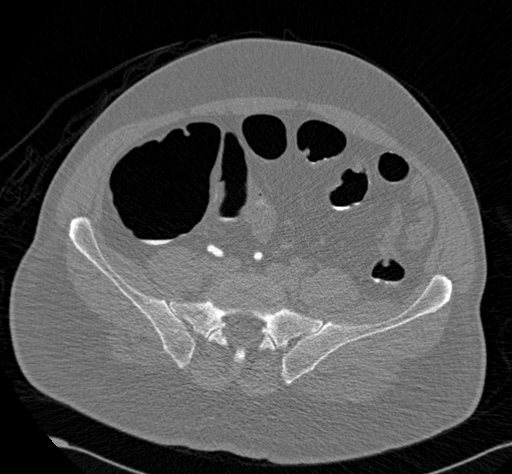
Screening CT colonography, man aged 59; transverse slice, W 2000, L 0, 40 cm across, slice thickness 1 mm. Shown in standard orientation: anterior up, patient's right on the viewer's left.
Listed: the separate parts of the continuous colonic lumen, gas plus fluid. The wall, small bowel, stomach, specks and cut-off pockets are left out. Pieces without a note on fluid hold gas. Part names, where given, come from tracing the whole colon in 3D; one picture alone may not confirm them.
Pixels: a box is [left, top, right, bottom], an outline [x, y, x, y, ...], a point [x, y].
Position: supine (face up), as the fluid layers on the back side.
Height: about 4 cm below the top of the iliac crests. 7 separate pieces of colon lumen.
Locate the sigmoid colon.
Near the midline, [243, 115, 285, 158], 3.0 cm wide; on the patient's left, [297, 120, 345, 161], 2.6 cm wide; on the patient's left, [330, 169, 367, 209], 1.9 cm wide, 10% of it is fluid, tagged (660 HU), fluid at [338, 201, 360, 209]; on the patient's left, [379, 153, 408, 180], 2.0 cm wide.
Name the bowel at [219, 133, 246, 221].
Stretch from the ascending colon to the cecum, 1.9 cm wide, 5% of it is fluid, contrast-tagged, about 360 HU, up to 5 mm deep, fluid at [219, 216, 236, 221].
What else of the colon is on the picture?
Ascending colon near the cecum, on the patient's right, [110, 123, 219, 244], 7.3 cm wide, a little fluid, contrast-tagged, about 790 HU, up to 5 mm deep, fluid at [142, 239, 170, 244].
Junction of the sigmoid and descending colon, on the patient's left, [372, 260, 403, 284], 1.4 cm wide, 15% of it is fluid, tagged (350 HU), up to 4 mm deep, fluid at [374, 277, 384, 281] and [386, 280, 397, 284].
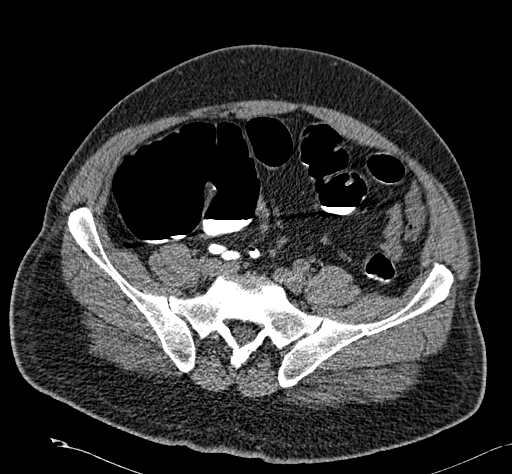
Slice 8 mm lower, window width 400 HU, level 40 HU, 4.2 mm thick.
The open lumen of the colon shows in 6 places.
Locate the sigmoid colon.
Near the midline, [248, 119, 290, 164], 2.9 cm wide; on the patient's left, outline [322, 125, 326, 125, 338, 136, 338, 140, 330, 149, 329, 154, 333, 155, 341, 151, 344, 153, 346, 160, 341, 168, 317, 176, 312, 173, 311, 165, 303, 160, 302, 144, 309, 139, 314, 128], 2.1 cm wide; on the patient's left, outline [341, 175, 344, 175, 345, 178, 341, 183, 343, 187, 348, 188, 355, 183, 359, 183, 363, 185, 365, 189, 357, 203, 346, 213, 326, 210, 323, 207, 321, 194, 318, 188, 319, 184, 326, 186, 333, 179], 2.2 cm wide, 15% of it is fluid, contrast-tagged, about 1220 HU, up to 7 mm deep, fluid at [323, 205, 353, 213]; on the patient's left, [369, 155, 402, 181], 1.8 cm wide.
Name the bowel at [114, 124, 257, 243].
Stretch from the ascending colon to the cecum, 6.5 cm wide, about 5% fluid, tagged bright, near 880 HU, up to 13 mm deep, fluid at [206, 217, 250, 233], [170, 233, 184, 238] and [146, 237, 167, 243].
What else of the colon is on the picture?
Junction of the sigmoid and descending colon, on the patient's left, outline [376, 256, 383, 257, 390, 264, 393, 273, 391, 276, 384, 277, 372, 269, 370, 272, 368, 272, 367, 266, 371, 260], 1.2 cm wide, gas, with bright residue at its wall.
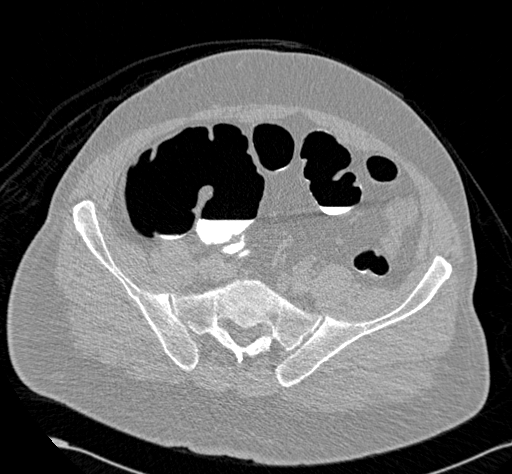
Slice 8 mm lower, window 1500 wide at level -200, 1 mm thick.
The open lumen of the colon shows in 5 places.
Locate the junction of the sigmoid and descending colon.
On the patient's left, outline [368, 251, 372, 251, 376, 257, 381, 256, 384, 258, 387, 264, 387, 270, 384, 273, 376, 273, 369, 267, 360, 269, 355, 265, 354, 260, 356, 257], 1.3 cm wide, gas-filled; some tagged residue lies along the wall.
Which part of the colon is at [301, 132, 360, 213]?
Sigmoid colon, 2.8 cm wide, fluid fills about 5%, tagged (1200 HU), up to 7 mm deep, fluid at [320, 205, 351, 213].
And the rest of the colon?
Stretch from the ascending colon to the cecum, on the patient's right, [125, 124, 263, 244], 5.3 cm wide, fluid fills about 10%, contrast-tagged, about 880 HU, up to 21 mm deep, fluid at [199, 218, 253, 244] and [160, 233, 184, 239].
Sigmoid colon, near the midline, [253, 124, 293, 169], 2.9 cm wide.
Sigmoid colon, on the patient's left, [367, 156, 396, 180], 1.8 cm wide.